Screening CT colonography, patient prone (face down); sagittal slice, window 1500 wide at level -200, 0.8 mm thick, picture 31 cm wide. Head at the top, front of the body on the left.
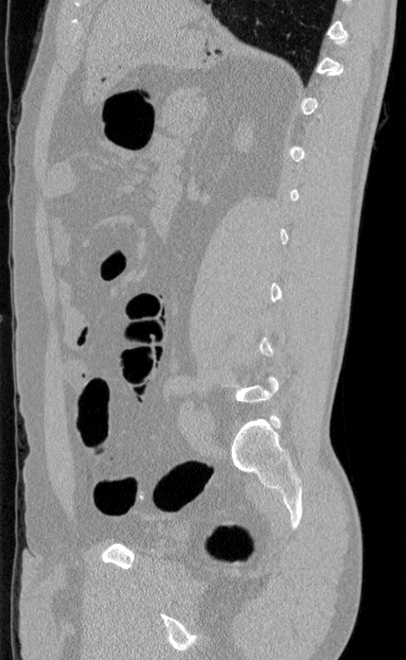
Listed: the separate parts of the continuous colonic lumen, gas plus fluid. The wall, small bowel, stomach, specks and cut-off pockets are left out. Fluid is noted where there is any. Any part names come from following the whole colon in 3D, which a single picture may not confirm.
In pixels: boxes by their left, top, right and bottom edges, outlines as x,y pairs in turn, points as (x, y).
The plane lies 3 cm left of the midline. The open lumen of the colon shows in 5 places.
Sigmoid colon at (l=78, t=379, r=108, b=446): 2.2 cm wide. Sigmoid colon at (l=94, t=477, r=136, b=515): 2.5 cm wide. Transverse colon at (l=103, t=90, r=153, b=149): 3.6 cm wide. Rectosigmoid region at outline (188,462,196,462,211,468,212,472,202,489,178,509,167,510,159,507,154,501,154,491,159,482,176,467): 2.6 cm wide. Rectum at (l=207, t=526, r=251, b=560): 2.4 cm wide.